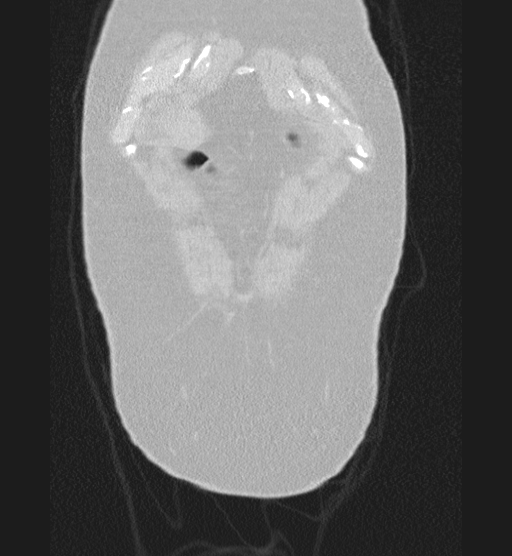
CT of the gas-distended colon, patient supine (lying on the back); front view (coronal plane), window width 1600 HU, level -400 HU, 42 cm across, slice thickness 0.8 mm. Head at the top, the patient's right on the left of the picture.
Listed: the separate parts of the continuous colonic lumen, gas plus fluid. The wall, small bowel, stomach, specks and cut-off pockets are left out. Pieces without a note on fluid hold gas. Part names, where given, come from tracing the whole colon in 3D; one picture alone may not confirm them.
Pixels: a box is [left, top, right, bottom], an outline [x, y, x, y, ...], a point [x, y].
One piece of colon lumen.
1. Hepatic flexure, on the patient's right: [188, 153, 206, 164]; 0.9 cm wide.